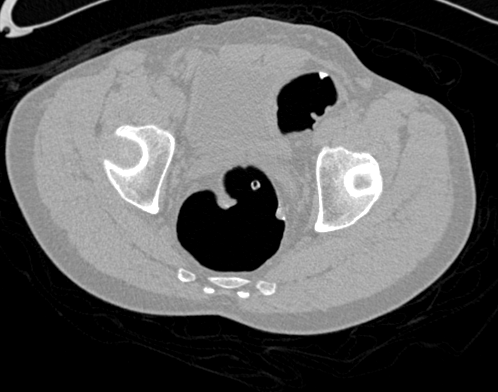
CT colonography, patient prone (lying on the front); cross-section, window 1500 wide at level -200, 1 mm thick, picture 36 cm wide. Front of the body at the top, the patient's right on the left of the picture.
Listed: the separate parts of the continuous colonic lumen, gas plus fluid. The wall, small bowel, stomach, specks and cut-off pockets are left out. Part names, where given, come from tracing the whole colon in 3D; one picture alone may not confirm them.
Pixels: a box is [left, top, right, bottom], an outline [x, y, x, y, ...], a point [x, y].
The slice lies about 13 cm below the top of the iliac crests. Colon lumen: 2 pieces.
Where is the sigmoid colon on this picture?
On the patient's left, [277, 73, 335, 132], 2.7 cm wide, gas-filled; some tagged residue lies along the wall.
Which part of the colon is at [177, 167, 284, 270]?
Rectum, 4.7 cm wide, gas, with bright residue at its wall.